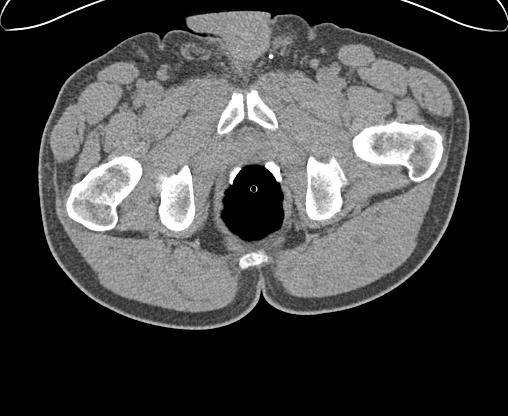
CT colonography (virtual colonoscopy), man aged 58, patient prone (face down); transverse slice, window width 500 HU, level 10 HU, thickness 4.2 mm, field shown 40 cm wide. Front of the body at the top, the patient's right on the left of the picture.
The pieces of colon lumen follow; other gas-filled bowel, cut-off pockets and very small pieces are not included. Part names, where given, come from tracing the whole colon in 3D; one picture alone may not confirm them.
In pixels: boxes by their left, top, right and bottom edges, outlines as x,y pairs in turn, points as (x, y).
Height: about 18 cm below the iliac crests. Colon lumen: one piece.
1. Rectum, near the midline: (l=225, t=167, r=282, b=236); 4.0 cm wide; gas, with bright residue at its wall.